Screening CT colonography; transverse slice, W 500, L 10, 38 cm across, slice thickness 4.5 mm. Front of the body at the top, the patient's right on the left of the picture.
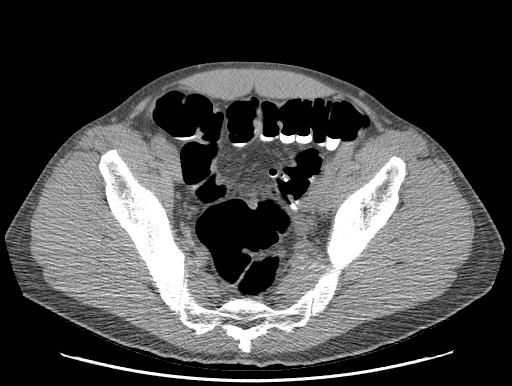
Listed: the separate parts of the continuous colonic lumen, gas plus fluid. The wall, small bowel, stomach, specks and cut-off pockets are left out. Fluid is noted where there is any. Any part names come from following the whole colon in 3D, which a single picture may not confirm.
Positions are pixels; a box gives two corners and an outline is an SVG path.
Position: supine, as the fluid layers on the back side.
The slice lies about 9 cm below the top of the iliac crests. The open lumen of the colon shows in 8 places.
| Part | Side | Place | Width | Content |
| --- | --- | --- | --- | --- |
| sigmoid colon | on the patient's right | outline M169 94L179 95L178 103L183 107L194 95L208 100L211 112L214 115L220 113L222 116L216 139L203 138L207 132L200 125H196L190 135L179 136L170 133L158 124L153 115L157 109V102Z | 2.2 cm | gas, with bright residue at its wall |
| sigmoid colon | on the patient's right | x1=181 y1=142 x2=213 y2=183 | 2.0 cm | gas |
| rectosigmoid region | near the midline | outline M237 201L254 212L262 204H269L287 218V223L281 231L276 227L273 229L277 237L266 246L252 249L243 245L240 248L238 252L249 260L232 282L216 266L213 252L198 235L197 223L208 209Z | 3.5 cm | gas |
| sigmoid colon | on the patient's right | x1=198 y1=182 x2=222 y2=199 | 1.1 cm | gas |
| sigmoid colon | near the midline | x1=227 y1=103 x2=254 y2=145 | 1.7 cm | gas |
| rectum | near the midline | outline M272 259L275 260V266L272 274V279L266 286L260 288L256 292H248L240 287L252 265Z | 1.7 cm | gas |
| sigmoid colon | on the patient's left | x1=263 y1=99 x2=360 y2=149 | 2.2 cm | fluid fills about 15%, tagged (930 HU), up to 7 mm deep, fluid at x1=263 y1=133 x2=310 y2=142 and x1=319 y1=135 x2=341 y2=149 |
| sigmoid colon | on the patient's left | outline M312 150L316 153L315 155L320 158L318 171L305 177L308 184L304 191L295 198V196L285 188L283 191L282 190L283 188L281 187V183L284 184L292 180L286 170L297 167L299 164L298 159L301 154Z | 1.5 cm | gas |
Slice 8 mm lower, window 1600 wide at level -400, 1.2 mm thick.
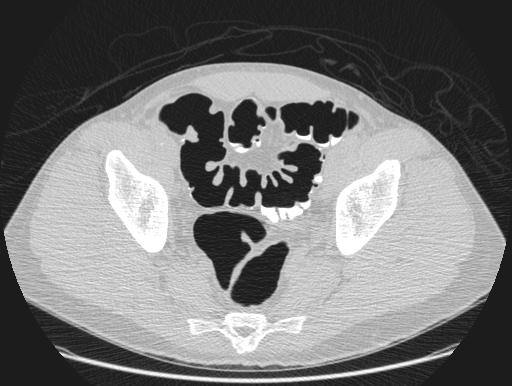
The open lumen of the colon shows in 6 places.
| Part | Side | Place | Width | Content |
| --- | --- | --- | --- | --- |
| sigmoid colon | across the midline | outline M188 94L208 98V112L223 116L218 141L224 155L204 163L207 172L218 167L214 186L222 182L225 165L238 169L243 188L250 170L260 176L262 189L267 176L279 185L274 171L291 184L294 179L281 169L294 173L298 167L284 163L280 154L308 144L321 162L306 194L309 205L272 221L262 211L259 190L252 205L230 204L232 185L222 204H200L181 169L182 146L198 142V132L188 124L178 133L160 118L164 106Z | 2.5 cm | about 5% fluid, contrast-tagged, about 810 HU, up to 16 mm deep, fluid at x1=261 y1=200 x2=310 y2=221 |
| rectosigmoid region | near the midline | outline M220 212L254 218L264 229L262 238L257 241H253L243 229L239 231L240 240L248 245L249 250L234 264L226 288L220 284L212 259L198 245L194 236V224L199 217Z | 3.1 cm | gas |
| sigmoid colon | near the midline | outline M245 100H250L256 106L255 115L258 118H262L264 125L260 123L257 124L256 129L259 133L251 136L249 142L253 141V145L251 144L248 150L237 151L230 144L229 127L235 125V121L232 118L233 112Z | 1.7 cm | about 10% fluid, contrast-tagged, about 530 HU, up to 7 mm deep, fluid at x1=230 y1=142 x2=249 y2=151 |
| rectum | near the midline | outline M279 243H284L288 249L278 271L276 286L270 295L260 303L246 305L233 299V287L245 265L253 258L260 256L269 247Z | 2.7 cm | gas |
| sigmoid colon | on the patient's left | x1=281 y1=101 x2=346 y2=146 | 1.9 cm | gas-filled; some tagged residue lies along the wall |
| sigmoid colon | on the patient's left | x1=348 y1=112 x2=357 y2=128 | 0.7 cm | gas |
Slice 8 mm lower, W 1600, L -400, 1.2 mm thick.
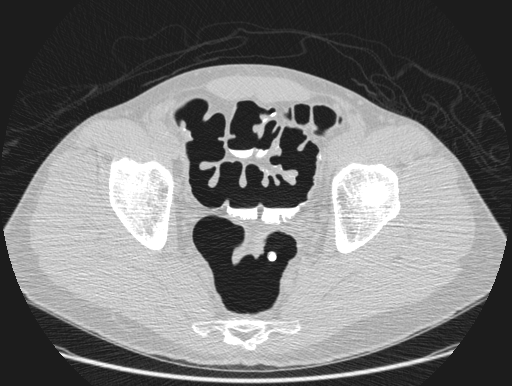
5 separate pieces of colon lumen.
| Part | Side | Place | Width | Content |
| --- | --- | --- | --- | --- |
| sigmoid colon | across the midline | outline M195 99L207 105L203 122L217 113L224 119L223 135L216 138L223 156L198 163L201 171L214 167L210 188L225 162L240 163L241 188L248 183V165L262 172L264 188L269 176L280 185L276 175L295 185V168L270 161L282 154L285 127L305 136L298 152L309 141L316 146L312 184L296 212L267 222L261 212L251 218L231 214L228 197L219 206L197 199L187 153L194 138L175 115Z | 2.5 cm | fluid fills about 10%, tagged bright, near 760 HU, fluid at x1=228 y1=201 x2=304 y2=222 |
| rectum near the sigmoid colon | across the midline | outline M210 216L242 228L243 238L230 256L233 266L247 255L255 260L263 255L267 239L275 232L294 240L296 251L286 261L278 280V293L268 308L237 312L226 307L216 288L213 270L193 239L196 224Z | 3.8 cm | gas, with bright residue at its wall |
| sigmoid colon | near the midline | outline M242 101H251L266 111L274 109L270 113L260 112L258 114L260 122L251 126L252 132L256 134L259 140L264 134L265 126L270 121L275 122L271 129L272 134L279 127L267 148V152L261 156L255 154L244 157L237 156L231 152V148L228 146V141L236 137L234 133L230 132V128L238 107L237 104Z | 1.8 cm | 15% of it is fluid, tagged (910 HU), up to 8 mm deep, fluid at x1=231 y1=147 x2=267 y2=157 |
| sigmoid colon | on the patient's left | x1=295 y1=104 x2=309 y2=123 | 1.0 cm | gas |
| sigmoid colon | on the patient's left | x1=313 y1=106 x2=335 y2=133 | 1.5 cm | gas |